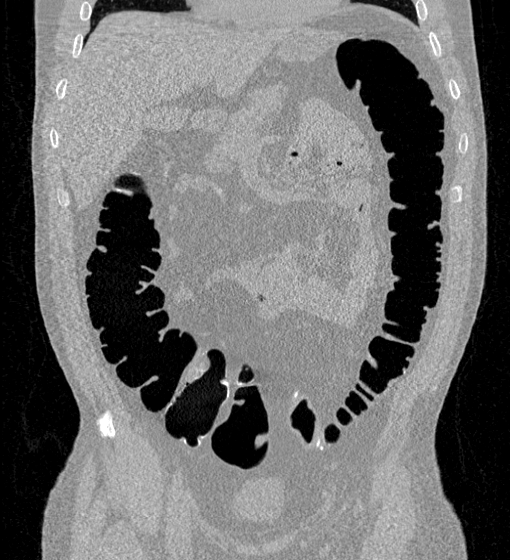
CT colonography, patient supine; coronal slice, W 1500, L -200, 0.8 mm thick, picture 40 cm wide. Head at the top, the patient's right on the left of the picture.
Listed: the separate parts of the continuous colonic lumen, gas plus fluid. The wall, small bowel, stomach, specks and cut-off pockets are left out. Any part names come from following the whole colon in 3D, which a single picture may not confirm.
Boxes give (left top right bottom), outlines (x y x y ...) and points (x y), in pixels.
10 separate pieces of colon lumen.
Ascending colon, on the patient's right, at outline (120 176 138 178 148 193 147 218 159 239 150 249 158 253 159 264 156 269 139 265 153 276 139 280 134 293 153 286 163 294 161 307 144 312 167 314 157 331 159 343 168 331 178 330 178 337 189 335 196 348 169 400 156 411 147 409 141 389 159 376 137 386 121 380 116 369 128 355 115 362 106 358 102 348 108 344 100 338 106 328 94 327 87 300 86 279 93 272 88 260 95 249 108 250 96 241 98 231 111 231 99 219 109 208 103 204 106 196 134 195 115 188): 3.8 cm wide, a trace of fluid. Cecum, on the patient's right, at outline (210 350 217 350 223 356 224 378 219 383 226 383 227 394 217 407 215 417 200 443 191 445 168 432 166 415 172 405 169 404 175 402 187 383 200 379 209 369 211 360 206 352): 3.5 cm wide, gas, with bright residue at its wall. Rectosigmoid region, near the midline, at outline (251 386 256 387 267 422 267 430 255 435 253 446 256 450 266 443 266 448 257 463 243 468 225 461 215 453 212 436 228 420 233 405 241 406 245 402 243 397 234 397 238 389): 3.2 cm wide, gas-filled, no fluid. Sigmoid colon, near the midline, at (239 370 252 381): 0.6 cm wide, gas-filled, no fluid. Sigmoid colon, on the patient's left, at outline (303 400 306 404 307 409 311 412 314 418 312 434 309 441 307 441 301 431 298 428 294 427 292 424 293 412 299 403): 1.6 cm wide, filled with gas. Sigmoid colon, on the patient's left, at (325 425 338 441): 1.0 cm wide, gas-filled, no fluid. Descending colon running into the splenic flexure, on the patient's left, at outline (352 39 393 46 413 64 432 95 429 105 443 117 437 130 442 147 434 153 442 165 440 187 434 190 440 212 426 225 428 230 438 226 441 235 434 243 440 253 434 258 439 287 435 304 422 306 425 320 416 341 382 327 400 325 385 314 387 295 401 278 392 269 397 232 389 228 388 217 393 208 408 207 390 196 394 179 388 162 396 154 386 151 384 132 373 125 370 106 360 95 362 81 356 78 349 88 339 72 338 48): 4.7 cm wide, gas only. Sigmoid colon near the descending colon, on the patient's left, at (337 408 350 424): 0.8 cm wide, gas only. Junction of the sigmoid and descending colon, on the patient's left, at outline (352 391 360 397 366 405 366 407 362 410 361 409 358 414 352 411 346 404 346 399 350 396 350 392): 1.2 cm wide, filled with gas. Junction of the sigmoid and descending colon, on the patient's left, at outline (375 337 408 345 413 350 411 356 404 357 408 362 406 367 401 368 401 374 390 378 379 392 374 391 360 379 360 371 365 360 371 368 378 369 378 361 369 349 369 345): 2.2 cm wide, filled with gas.